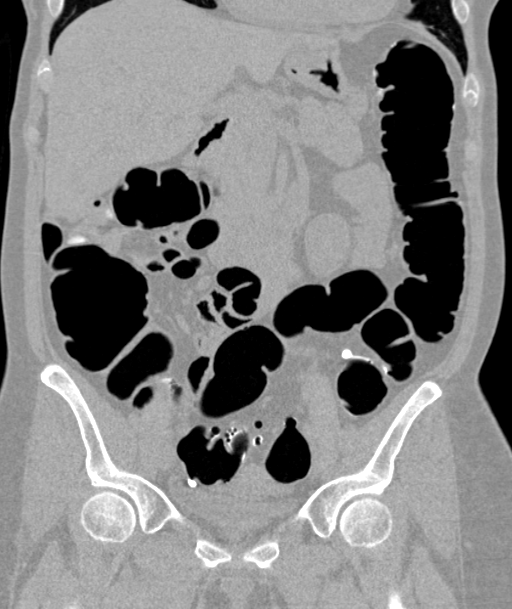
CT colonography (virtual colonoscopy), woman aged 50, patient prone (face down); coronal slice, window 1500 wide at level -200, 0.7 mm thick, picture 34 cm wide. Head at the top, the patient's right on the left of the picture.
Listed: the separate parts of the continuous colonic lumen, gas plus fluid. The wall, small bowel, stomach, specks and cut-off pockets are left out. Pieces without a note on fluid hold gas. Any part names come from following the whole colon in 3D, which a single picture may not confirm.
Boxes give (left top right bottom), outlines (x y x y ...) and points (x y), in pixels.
11 separate pieces of colon lumen.
1. Ascending colon, on the patient's right: (51 246 147 370); 5.7 cm wide.
2. Cecum, on the patient's right: outline (151 333 160 334 167 340 171 350 170 358 164 369 149 373 135 385 129 395 120 398 108 388 110 373 146 335); 2.3 cm wide.
3. Transverse colon running into the right colic (hepatic) flexure, on the patient's right: (113 168 199 228); 2.8 cm wide.
4. Cecum, on the patient's right: (134 388 151 406); 0.7 cm wide.
5. Sigmoid colon, on the patient's right: outline (197 427 203 430 207 451 212 450 221 439 224 450 229 453 227 433 230 429 243 430 246 439 259 439 258 443 255 440 245 456 239 459 228 480 224 482 224 479 218 478 206 484 196 476 190 477 186 463 177 451 179 442); 2.0 cm wide; gas, with bright residue at its wall.
6. Sigmoid colon, near the midline: outline (252 326 264 327 278 339 282 350 278 365 274 369 264 364 260 366 265 384 250 403 222 415 206 414 202 400 207 385 215 376 218 349 232 334); 3.2 cm wide.
7. Sigmoid colon, near the midline: outline (288 418 293 419 296 431 306 442 309 465 303 477 290 482 281 482 268 471 266 462 272 447 287 427); 2.7 cm wide.
8. Sigmoid colon, on the patient's left: outline (360 270 369 271 378 278 386 294 376 308 347 330 317 330 305 325 301 331 286 336 275 326 278 305 296 289 321 286 328 297 332 281); 3.0 cm wide.
9. Sigmoid-descending junction, on the patient's left: outline (347 350 353 356 367 357 380 374 381 381 386 388 385 394 373 409 361 414 354 414 350 411 348 408 351 405 338 392 338 379 341 373 350 366 348 365 349 359 344 356); 2.8 cm wide; about 10% fluid, tagged bright, near 450 HU, fluid at (344 351 372 365).
10. Sigmoid colon, on the patient's left: outline (385 309 396 312 407 328 407 333 393 339 386 347 392 348 407 342 411 342 414 346 414 356 408 362 410 372 402 379 390 375 388 372 393 370 391 363 383 359 364 341 361 332 369 318); 2.1 cm wide.
11. Splenic flexure running into the transverse colon, on the patient's left: outline (400 41 407 43 403 49 423 45 435 52 452 86 449 133 441 150 447 175 433 180 447 181 457 195 412 205 453 202 461 210 461 290 456 309 448 312 452 327 437 331 436 341 422 338 395 300 396 288 407 278 428 281 424 273 413 273 404 257 410 245 404 227 413 218 396 200 397 182 382 155 388 151 382 119 395 112 381 110 380 102 395 85 380 87 376 67); 4.0 cm wide.